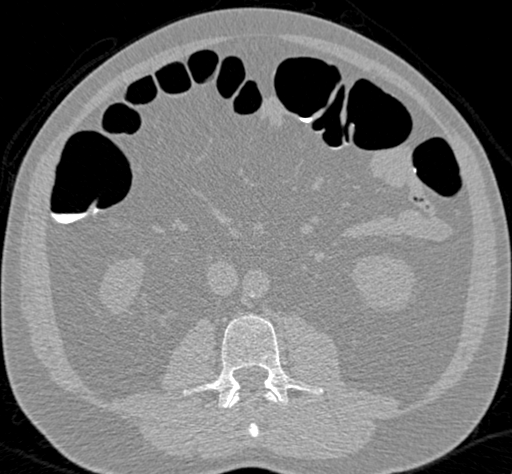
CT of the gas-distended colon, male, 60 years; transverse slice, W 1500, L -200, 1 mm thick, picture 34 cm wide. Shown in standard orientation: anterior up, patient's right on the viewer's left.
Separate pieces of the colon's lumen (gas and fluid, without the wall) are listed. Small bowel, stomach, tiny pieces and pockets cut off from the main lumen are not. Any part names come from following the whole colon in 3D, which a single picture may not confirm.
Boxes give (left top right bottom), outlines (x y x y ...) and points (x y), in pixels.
The fluid lies against the back wall of the bowel, so the patient is supine.
The slice lies about 6 cm above the top of the iliac crests. The open lumen of the colon shows in 4 places.
1. Colon, on the patient's right: (51 131 131 223); 4.1 cm wide; about 5% fluid, contrast-tagged, about 1220 HU, up to 9 mm deep, fluid at (52 210 87 223).
2. Colon, on the patient's left: (275 58 340 122); 3.6 cm wide; under 5% fluid, tagged (1240 HU), up to 5 mm deep, fluid at (299 116 311 122).
3. Colon, on the patient's left: outline (361 79 397 100 408 113 411 127 398 144 376 149 360 147 354 141 356 130 352 121 347 126 347 140 343 132 338 145 325 141 324 127 313 128 313 123 332 104 342 86 338 117 340 126 345 126 350 90); 3.5 cm wide; gas-filled, no fluid.
4. Colon, on the patient's left: (413 138 460 195); 2.6 cm wide; no fluid.